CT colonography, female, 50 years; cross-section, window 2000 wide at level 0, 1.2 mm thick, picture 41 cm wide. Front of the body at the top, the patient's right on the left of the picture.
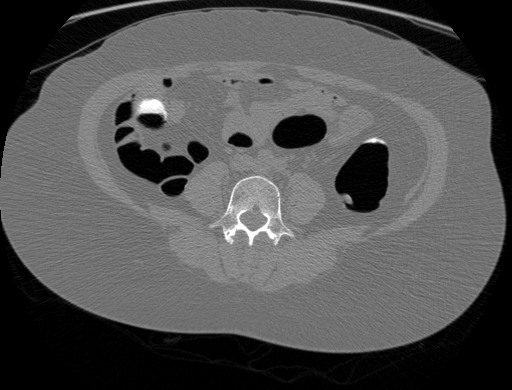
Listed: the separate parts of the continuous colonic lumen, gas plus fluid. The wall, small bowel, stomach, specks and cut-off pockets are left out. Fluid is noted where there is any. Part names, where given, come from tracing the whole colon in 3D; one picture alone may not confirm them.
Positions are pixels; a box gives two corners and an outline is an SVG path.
The fluid lies against the front wall of the bowel, so the patient is prone (lying on the front).
Height: about 1 cm above the top of the iliac crests. The open lumen of the colon shows in 3 places.
1. Cecum, on the patient's right: x1=138 y1=98 x2=165 y2=127; 2.0 cm wide; about 65% fluid, tagged bright, near 990 HU, up to 15 mm deep, fluid at x1=138 y1=98 x2=165 y2=116.
2. Sigmoid colon, on the patient's left: x1=273 y1=115 x2=325 y2=147; 2.4 cm wide.
3. Descending colon, on the patient's left: x1=335 y1=138 x2=387 y2=211; 3.6 cm wide; 5% of it is fluid, tagged (670 HU), up to 6 mm deep, fluid at x1=365 y1=138 x2=384 y2=145.